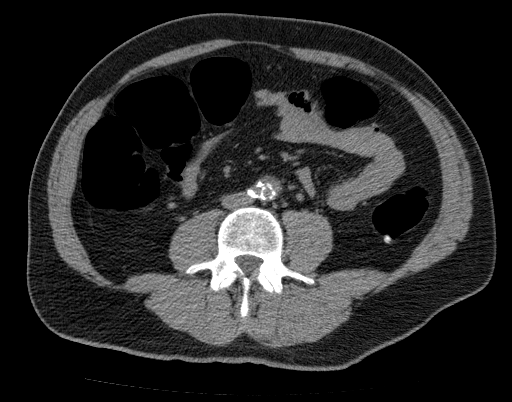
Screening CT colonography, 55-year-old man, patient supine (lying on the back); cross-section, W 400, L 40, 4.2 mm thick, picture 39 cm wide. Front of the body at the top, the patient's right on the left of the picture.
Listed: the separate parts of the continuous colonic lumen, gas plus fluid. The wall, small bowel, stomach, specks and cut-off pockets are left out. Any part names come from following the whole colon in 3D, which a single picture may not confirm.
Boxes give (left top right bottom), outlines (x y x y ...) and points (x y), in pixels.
Height: about 2 cm above the top of the iliac crests. Colon lumen: 7 pieces.
1. Ascending colon, on the patient's right: (83 132 143 207); 3.7 cm wide; gas-filled, no fluid.
2. Ascending colon, on the patient's right: (99 118 132 131); 0.8 cm wide; no fluid.
3. Transverse colon, on the patient's right: (117 77 197 146); 4.2 cm wide; gas-filled, no fluid.
4. Ascending colon, on the patient's right: (138 173 156 203); 1.2 cm wide; filled with gas.
5. Transverse colon, near the midline: (192 58 249 122); 4.0 cm wide; filled with gas.
6. Transverse colon, on the patient's left: (326 79 375 125); 2.5 cm wide; filled with gas.
7. Descending colon, on the patient's left: (375 193 424 234); 2.5 cm wide; no fluid.